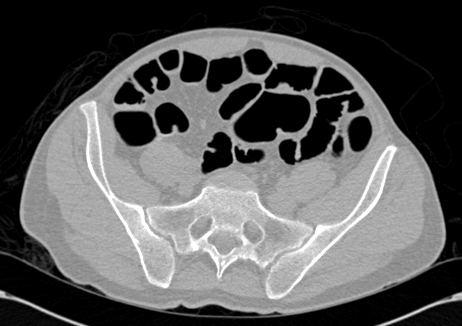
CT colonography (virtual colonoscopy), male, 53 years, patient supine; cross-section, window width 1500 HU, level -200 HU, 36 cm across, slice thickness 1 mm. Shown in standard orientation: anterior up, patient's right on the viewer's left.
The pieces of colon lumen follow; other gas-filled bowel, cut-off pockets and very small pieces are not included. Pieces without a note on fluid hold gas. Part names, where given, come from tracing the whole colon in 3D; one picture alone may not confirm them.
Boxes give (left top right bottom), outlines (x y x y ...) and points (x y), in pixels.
Level: about 6 cm below the top of the iliac crests. 3 separate pieces of colon lumen.
1. Cecum, on the patient's right: (114 112 155 144); 2.5 cm wide.
2. Sigmoid colon, on the patient's left: (235 92 309 141); 2.7 cm wide.
3. Sigmoid colon, on the patient's left: (349 117 370 150); 1.7 cm wide.